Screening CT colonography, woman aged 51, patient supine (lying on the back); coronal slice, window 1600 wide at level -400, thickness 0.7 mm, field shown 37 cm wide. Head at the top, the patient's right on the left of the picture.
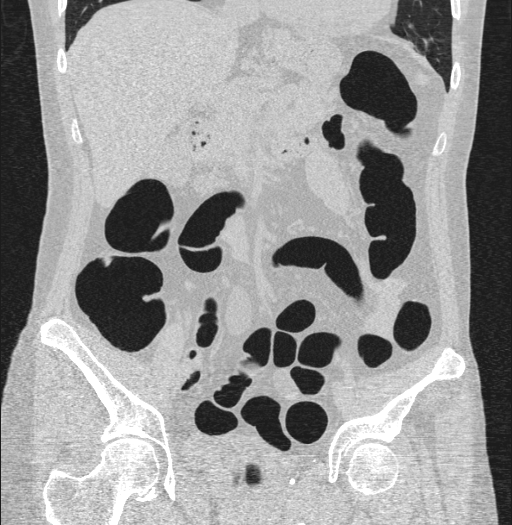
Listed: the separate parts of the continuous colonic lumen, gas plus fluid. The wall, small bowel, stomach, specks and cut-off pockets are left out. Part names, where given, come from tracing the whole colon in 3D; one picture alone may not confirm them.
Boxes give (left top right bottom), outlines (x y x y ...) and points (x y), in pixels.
The open lumen of the colon shows in 7 places.
1. Ascending colon near the cecum, on the patient's right: (76 257 165 351); 4.3 cm wide; filled with gas.
2. Right colic (hepatic) flexure, on the patient's right: (105 179 172 252); 3.4 cm wide; no fluid.
3. Rectum, near the midline: (247 469 258 483); 0.5 cm wide; no fluid.
4. Sigmoid colon, on the patient's left: (286 402 327 443); 2.8 cm wide; no fluid.
5. Descending colon running into the left colic (splenic) flexure, on the patient's left: outline (367 51 390 59 414 96 414 116 402 127 408 131 394 132 387 127 385 120 351 107 342 97 342 79 349 73 355 57); 4.1 cm wide; no fluid.
6. Transverse colon, on the patient's left: (358 145 415 278); 3.0 cm wide; gas-filled, no fluid.
7. Sigmoid-descending junction, on the patient's left: (394 302 430 349); 2.5 cm wide; filled with gas.